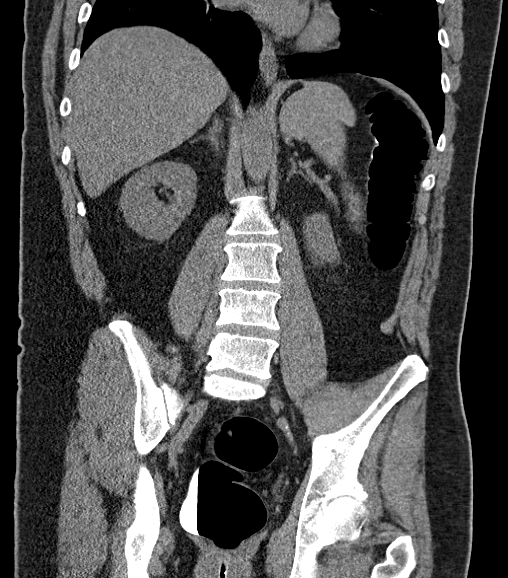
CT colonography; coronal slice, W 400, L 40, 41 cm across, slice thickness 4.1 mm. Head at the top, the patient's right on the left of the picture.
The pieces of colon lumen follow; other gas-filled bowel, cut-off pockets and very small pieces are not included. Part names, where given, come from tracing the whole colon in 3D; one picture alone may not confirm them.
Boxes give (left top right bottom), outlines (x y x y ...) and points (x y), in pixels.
Position: in right lateral decubitus (on the right side), as the fluid layers on the right side.
The open lumen of the colon shows in 4 places.
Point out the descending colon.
On the patient's left, (368 101 427 267), 3.5 cm wide, gas-filled, no fluid.
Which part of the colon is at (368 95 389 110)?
Splenic flexure, 0.8 cm wide, gas-filled, no fluid.
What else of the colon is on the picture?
Rectum, (180 463 265 546), 4.8 cm wide, fluid fills about 15%, tagged bright, near 900 HU, up to 15 mm deep, fluid at (180 471 198 534).
Upper rectum or lowest sigmoid colon, near the midline, (217 418 276 469), 3.5 cm wide, gas-filled, no fluid.